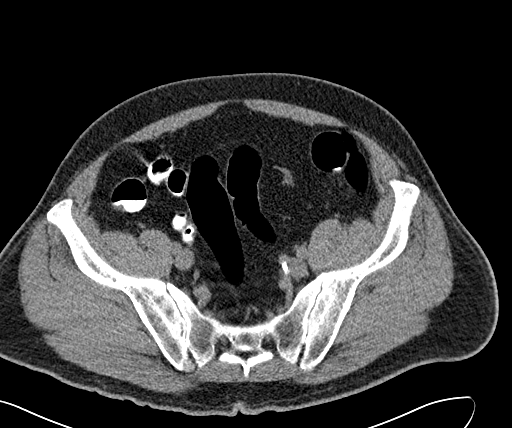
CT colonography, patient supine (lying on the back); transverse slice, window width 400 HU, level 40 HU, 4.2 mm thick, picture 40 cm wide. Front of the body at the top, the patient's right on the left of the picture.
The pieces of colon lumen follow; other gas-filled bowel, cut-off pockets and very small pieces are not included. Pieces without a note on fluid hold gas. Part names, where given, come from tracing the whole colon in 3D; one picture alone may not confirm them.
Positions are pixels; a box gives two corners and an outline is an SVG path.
Level: about 8 cm below the top of the iliac crests. The open lumen of the colon shows in 4 places.
Sigmoid colon near the rectum, on the patient's right, at outline M203 159L213 163L214 178L224 191L230 210L239 253L238 266L231 271V267L226 266L201 231L188 201L192 171Z: 2.9 cm wide. Sigmoid colon, near the midline, at outline M240 149L253 152L259 161L254 183L256 215L261 217L268 226L270 233L267 237L256 233L249 226L248 221L238 216L235 206L238 197L229 190L230 161Z: 2.3 cm wide. Sigmoid colon, on the patient's left, at x1=313 y1=133 x2=344 y2=168: 2.4 cm wide. Sigmoid colon, on the patient's left, at x1=348 y1=157 x2=362 y2=183: 1.1 cm wide.